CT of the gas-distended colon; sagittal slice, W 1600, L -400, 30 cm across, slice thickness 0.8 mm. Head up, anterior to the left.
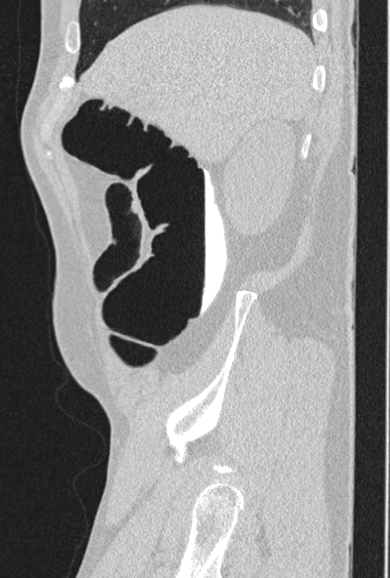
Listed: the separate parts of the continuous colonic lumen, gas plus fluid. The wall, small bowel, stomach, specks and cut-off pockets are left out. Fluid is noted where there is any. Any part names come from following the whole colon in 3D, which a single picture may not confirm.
Positions are pixels; a box gives two corners and an outline is an SVG path.
Position: supine, as the fluid layers on the posterior side.
The plane lies 10 cm right of the midline. Colon lumen: 2 pieces.
1. Hepatic flexure running into the ascending colon: outline M91 99L102 101L98 108L101 112L117 108L128 113L127 127L137 118L143 131L147 132L149 125L161 131L170 140L169 149L181 147L198 169L207 171L213 188L226 252L221 283L205 310L189 317L177 334L161 344L114 330L104 320L103 304L108 294L155 255L152 242L170 224L160 222L152 229L138 195V180L151 169L152 162L124 178L64 148L65 126Z; 5.8 cm wide; fluid fills about 10%, contrast-tagged, about 700 HU, up to 23 mm deep, fluid at x1=198 y1=169 x2=226 y2=314.
2. Cecum near the ascending colon: outline M112 335L126 341L150 347L154 350L155 353L153 357L146 363L141 365L128 364L116 352L112 345L110 339Z; 1.7 cm wide.